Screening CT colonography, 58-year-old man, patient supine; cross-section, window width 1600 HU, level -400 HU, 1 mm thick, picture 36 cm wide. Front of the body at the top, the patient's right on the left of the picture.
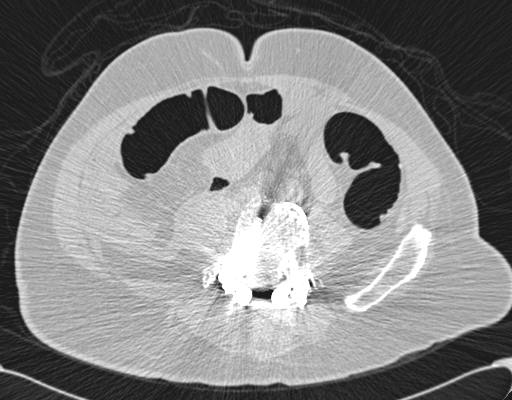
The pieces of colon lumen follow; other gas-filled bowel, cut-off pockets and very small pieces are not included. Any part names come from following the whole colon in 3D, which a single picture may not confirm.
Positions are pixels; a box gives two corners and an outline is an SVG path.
The slice lies about 1 cm below the top of the iliac crests. 3 separate pieces of colon lumen.
1. Sigmoid colon, on the patient's right: outline M197 90L204 101L207 127L180 141L156 171L143 173V178L133 176L124 165L121 148L125 136L132 135L135 132L133 127L157 104L179 95L191 98L192 92Z; 3.1 cm wide; gas only.
2. Sigmoid colon, on the patient's right: x1=207 y1=87 x2=243 y2=129; 2.3 cm wide; gas-filled, no fluid.
3. Descending colon near the sigmoid colon, on the patient's left: outline M343 112L372 123L397 155L396 198L378 215L379 222L369 228L350 219L344 200L358 175L382 164L371 160L352 168L347 151L337 154L339 162L330 156L324 138L326 125L334 115Z; 3.1 cm wide; no fluid.